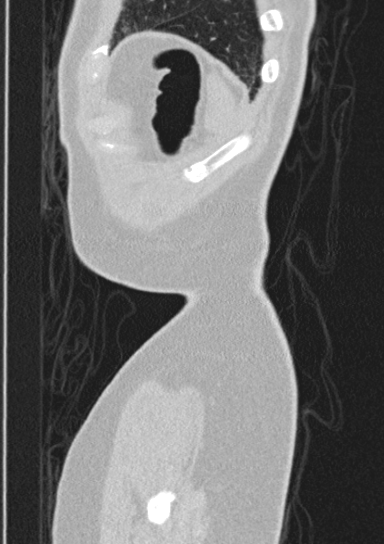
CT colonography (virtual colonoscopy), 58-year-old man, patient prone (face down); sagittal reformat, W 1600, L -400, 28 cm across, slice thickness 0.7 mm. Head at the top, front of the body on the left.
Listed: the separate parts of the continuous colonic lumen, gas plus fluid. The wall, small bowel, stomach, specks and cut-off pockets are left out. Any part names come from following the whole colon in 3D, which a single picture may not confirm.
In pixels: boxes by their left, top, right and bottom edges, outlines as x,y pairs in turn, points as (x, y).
The plane lies 15 cm left of the midline. Colon lumen: one piece.
1. Descending colon running into the left colic (splenic) flexure: (l=153, t=50, r=199, b=152); 2.8 cm wide; gas-filled, no fluid.